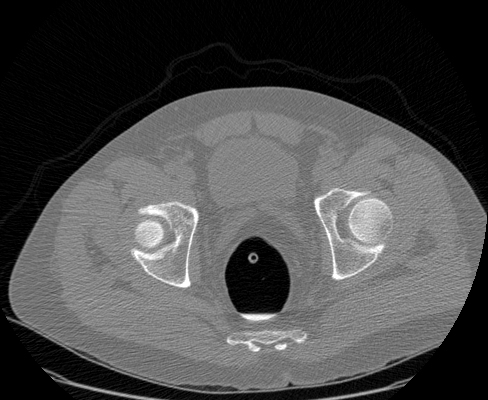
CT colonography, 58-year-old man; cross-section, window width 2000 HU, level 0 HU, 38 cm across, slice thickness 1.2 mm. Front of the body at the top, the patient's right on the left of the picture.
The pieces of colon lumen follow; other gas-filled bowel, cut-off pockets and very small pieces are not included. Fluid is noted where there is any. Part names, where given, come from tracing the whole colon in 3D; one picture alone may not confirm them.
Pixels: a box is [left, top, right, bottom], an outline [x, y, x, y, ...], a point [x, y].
Position: supine (lying on the back), as the fluid layers on the back side.
Height: about 13 cm below the iliac crests. Colon lumen: one piece.
1. Rectum, near the midline: [226, 237, 289, 320]; 4.8 cm wide; about 5% fluid, contrast-tagged, about 780 HU, up to 8 mm deep, fluid at [241, 311, 275, 320].